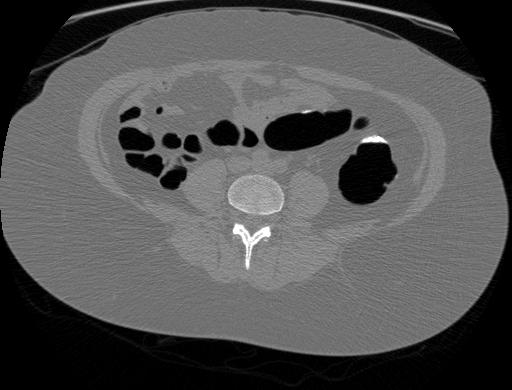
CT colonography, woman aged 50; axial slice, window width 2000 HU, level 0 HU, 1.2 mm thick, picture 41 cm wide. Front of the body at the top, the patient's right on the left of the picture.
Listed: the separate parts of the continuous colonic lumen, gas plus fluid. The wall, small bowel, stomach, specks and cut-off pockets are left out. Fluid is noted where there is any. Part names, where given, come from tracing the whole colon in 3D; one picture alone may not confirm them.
In pixels: boxes by their left, top, right and bottom edges, outlines as x,y pairs in turn, points as (x, y).
Patient prone: fluid settles along the anterior wall.
Level: at the iliac crests. 2 separate pieces of colon lumen.
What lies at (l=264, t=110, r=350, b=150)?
Sigmoid colon near the descending colon, 2.8 cm wide.
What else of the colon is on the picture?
Descending colon near the sigmoid colon, on the patient's left, (l=339, t=136, r=396, b=203), 3.5 cm wide, fluid fills about 5%, tagged (1210 HU), up to 7 mm deep, fluid at (l=361, t=136, r=386, b=144).